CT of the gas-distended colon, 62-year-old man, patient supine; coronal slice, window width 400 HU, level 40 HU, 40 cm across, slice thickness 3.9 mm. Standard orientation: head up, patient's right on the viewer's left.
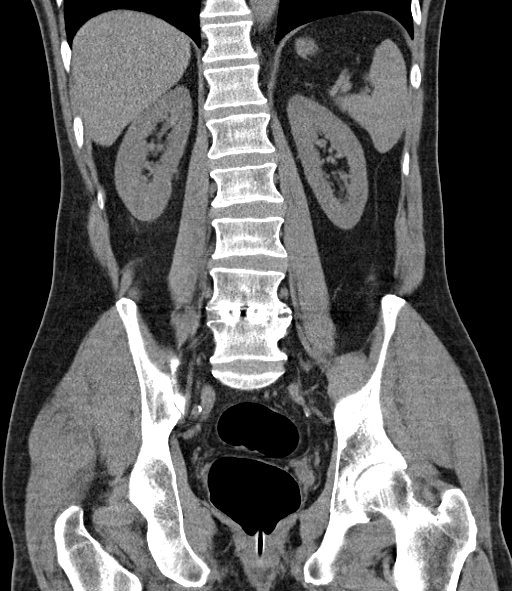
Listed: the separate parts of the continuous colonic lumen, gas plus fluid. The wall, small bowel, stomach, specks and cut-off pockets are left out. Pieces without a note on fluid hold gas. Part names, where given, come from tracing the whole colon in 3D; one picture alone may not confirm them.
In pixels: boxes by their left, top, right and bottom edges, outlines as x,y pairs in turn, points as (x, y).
2 separate pieces of colon lumen.
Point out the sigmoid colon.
Near the midline, (l=219, t=404, r=296, b=455), 3.2 cm wide.
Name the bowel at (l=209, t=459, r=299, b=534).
Rectum, 4.8 cm wide.